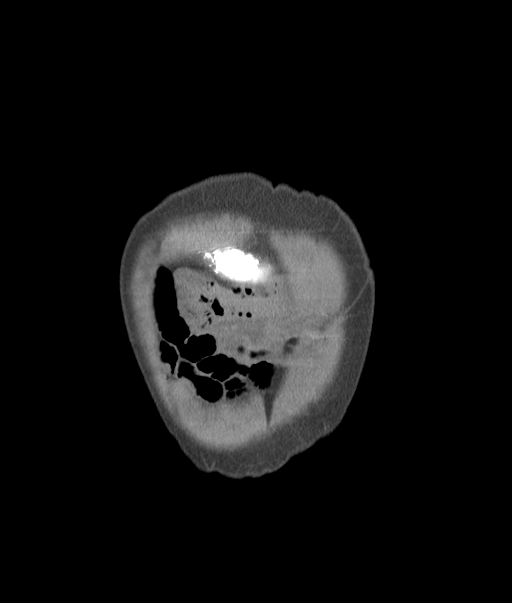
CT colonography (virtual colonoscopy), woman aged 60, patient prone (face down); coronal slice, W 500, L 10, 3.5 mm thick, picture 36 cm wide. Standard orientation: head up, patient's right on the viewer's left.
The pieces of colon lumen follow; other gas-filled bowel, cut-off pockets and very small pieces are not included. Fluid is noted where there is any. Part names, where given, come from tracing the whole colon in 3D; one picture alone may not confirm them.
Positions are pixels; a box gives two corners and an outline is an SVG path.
Colon lumen: one piece.
1. Colon, near the midline: x1=208 y1=250 x2=272 y2=283; 2.0 cm wide; fluid-filled, almost no gas, tagged (850 HU).